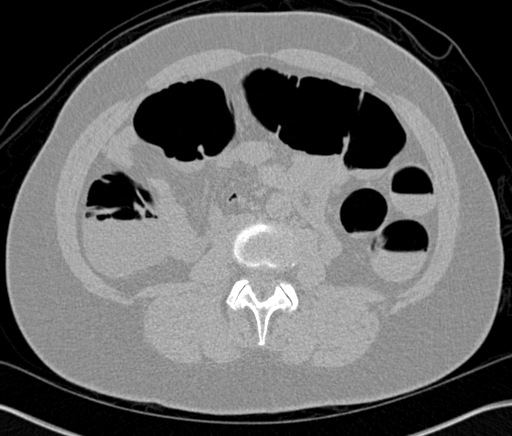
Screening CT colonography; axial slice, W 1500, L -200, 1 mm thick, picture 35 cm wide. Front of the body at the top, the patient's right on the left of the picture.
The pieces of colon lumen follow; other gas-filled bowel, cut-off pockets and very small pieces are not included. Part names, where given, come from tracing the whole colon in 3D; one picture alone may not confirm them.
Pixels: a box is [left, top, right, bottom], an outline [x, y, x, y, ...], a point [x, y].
Patient supine (face up): fluid settles along the posterior wall.
The slice lies about 5 cm above the top of the iliac crests. 6 separate pieces of colon lumen.
| Part | Side | Place | Width | Content |
| --- | --- | --- | --- | --- |
| ascending colon | on the patient's right | [87, 173, 166, 275] | 5.2 cm | about 70% fluid, not tagged, about 30 HU, up to 52 mm deep, fluid at [87, 201, 166, 275] |
| transverse colon | on the patient's right | [134, 79, 234, 172] | 5.3 cm | 10% of it is fluid, not tagged, about 30 HU, fluid at [162, 144, 209, 172] |
| transverse colon | on the patient's left | outline [259, 69, 275, 71, 287, 79, 296, 77, 296, 88, 301, 79, 312, 77, 359, 89, 358, 110, 365, 93, 374, 96, 388, 106, 402, 128, 403, 145, 390, 158, 384, 173, 369, 179, 348, 173, 344, 157, 351, 140, 349, 131, 341, 138, 339, 153, 309, 153, 291, 147, 279, 136, 281, 125, 275, 131, 268, 129, 247, 100, 244, 81] | 4.7 cm | fluid fills about 5%, untagged (40 HU), up to 10 mm deep, fluid at [348, 166, 385, 179] |
| sigmoid colon | on the patient's left | [341, 189, 386, 238] | 2.9 cm | 5% of it is fluid, up to 6 mm deep, fluid at [350, 230, 366, 238] |
| descending colon | on the patient's left | [370, 221, 427, 282] | 2.9 cm | 55% of it is fluid, not tagged, about 50 HU, up to 26 mm deep, fluid at [370, 245, 427, 282] |
| sigmoid colon | on the patient's left | [391, 167, 434, 215] | 2.8 cm | fluid fills about 50%, untagged (60 HU), up to 17 mm deep, fluid at [391, 191, 434, 215] |